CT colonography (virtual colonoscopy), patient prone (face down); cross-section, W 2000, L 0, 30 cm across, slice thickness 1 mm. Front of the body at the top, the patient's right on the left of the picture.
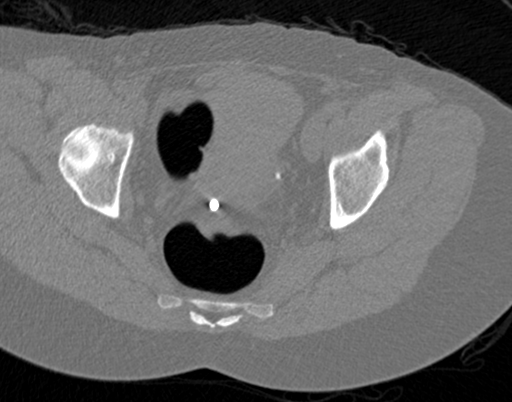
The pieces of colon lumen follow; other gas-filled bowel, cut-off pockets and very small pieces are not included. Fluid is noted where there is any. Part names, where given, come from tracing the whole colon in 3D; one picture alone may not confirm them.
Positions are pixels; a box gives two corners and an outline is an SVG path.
The slice lies about 10 cm below the top of the iliac crests. 2 separate pieces of colon lumen.
Sigmoid colon, on the patient's right, at x1=158 y1=103 x2=211 y2=176: 2.4 cm wide. Rectum at x1=164 y1=224 x2=263 y2=292: 3.1 cm wide.
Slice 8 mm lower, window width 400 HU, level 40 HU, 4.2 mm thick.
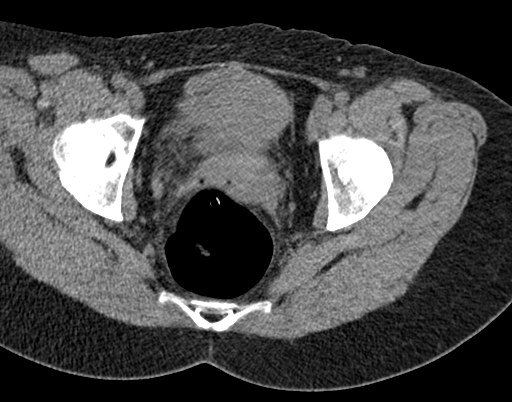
The open lumen of the colon shows in one place.
Rectum at outline M211 195L218 207L221 198L246 212L270 242L269 258L260 276L232 295H214L187 287L175 277L168 259L167 247L172 241L201 262L211 258L214 248L209 240L196 234L189 236L182 225L190 206L198 198Z: 3.3 cm wide.
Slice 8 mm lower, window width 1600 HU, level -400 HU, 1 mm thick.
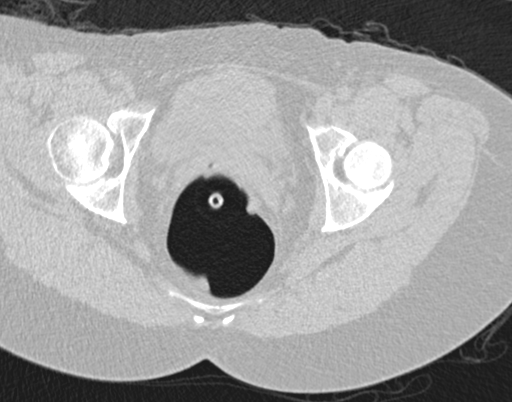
Colon lumen: one piece.
Rectum at x1=168 y1=178 x2=273 y2=296: 4.8 cm wide.